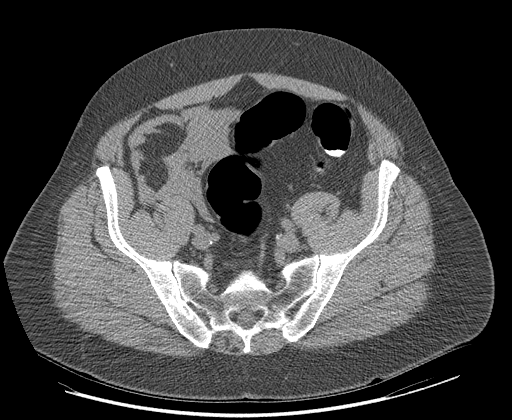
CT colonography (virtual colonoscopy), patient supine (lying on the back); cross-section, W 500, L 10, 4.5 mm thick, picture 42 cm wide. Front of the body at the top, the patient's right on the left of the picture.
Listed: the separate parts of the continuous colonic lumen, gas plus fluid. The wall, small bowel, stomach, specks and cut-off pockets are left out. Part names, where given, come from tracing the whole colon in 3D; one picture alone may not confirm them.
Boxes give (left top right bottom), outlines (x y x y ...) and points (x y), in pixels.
Level: about 8 cm below the top of the iliac crests. Colon lumen: 3 pieces.
Sigmoid colon near the rectum, near the midline, at (208 157 259 232): 3.4 cm wide, gas-filled, no fluid. Sigmoid colon, near the midline, at outline (277 93 292 95 302 102 302 121 293 130 271 138 266 144 240 150 238 147 242 145 236 139 236 130 241 117 264 99): 3.3 cm wide, gas only. Sigmoid colon, on the patient's left, at (312 104 349 155): 2.6 cm wide, fluid fills about 10%, contrast-tagged, about 630 HU, up to 7 mm deep, fluid at (326 147 343 155).
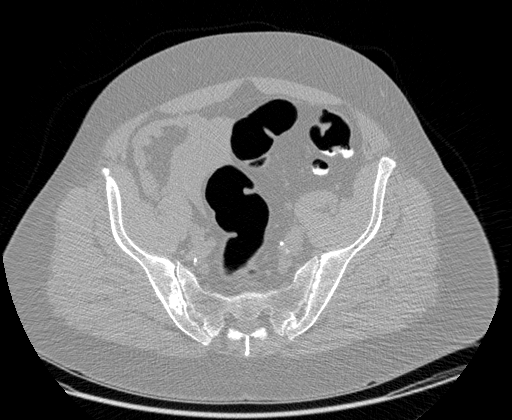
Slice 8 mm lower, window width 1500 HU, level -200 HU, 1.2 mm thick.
The open lumen of the colon shows in 3 places.
Sigmoid colon near the rectum, near the midline, at outline (225 166 238 170 251 182 251 187 244 186 242 193 257 194 267 209 259 246 244 262 231 269 225 264 224 254 228 241 238 234 220 226 216 212 206 198 209 179): 3.3 cm wide, gas only. Sigmoid colon, near the midline, at outline (274 100 289 102 294 107 296 114 292 124 278 134 263 125 262 130 272 139 268 149 257 157 239 158 233 151 231 143 234 125 259 107): 2.9 cm wide, gas only. Sigmoid colon, on the patient's left, at outline (325 110 328 113 339 117 349 130 347 145 350 150 350 155 348 157 340 154 328 155 323 153 311 137 310 131 312 127 316 127 319 131 319 135 323 137 332 125 330 120 322 121 321 119): 2.1 cm wide, about 20% fluid, tagged bright, near 480 HU, up to 11 mm deep, fluid at (322 145 350 157).
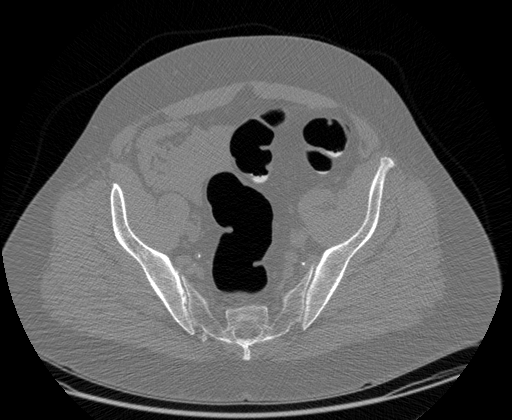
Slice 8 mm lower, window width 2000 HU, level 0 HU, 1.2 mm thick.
5 separate pieces of colon lumen.
Rectum near the sigmoid colon, near the midline, at (207 173 272 291): 3.6 cm wide, filled with gas. Sigmoid colon, near the midline, at (230 120 273 182): 2.3 cm wide, about 5% fluid, tagged (520 HU), up to 8 mm deep, fluid at (248 173 267 182). Sigmoid colon, near the midline, at (262 111 283 124): 1.0 cm wide, gas only. Sigmoid colon, on the patient's left, at (304 119 345 156): 2.0 cm wide, fluid fills about 5%, contrast-tagged, about 530 HU, up to 6 mm deep, fluid at (327 150 341 156). Sigmoid colon, on the patient's left, at (308 152 330 170): 1.2 cm wide, gas, with bright residue at its wall.